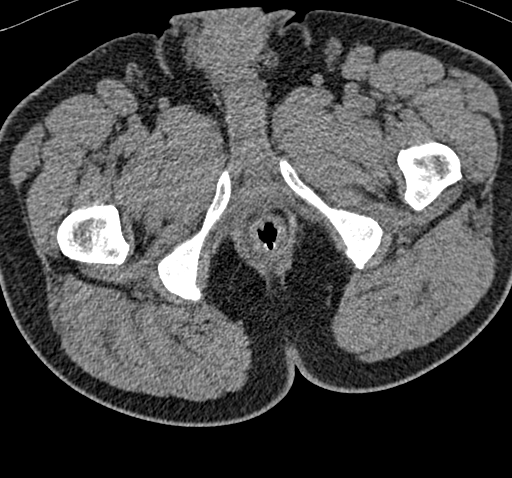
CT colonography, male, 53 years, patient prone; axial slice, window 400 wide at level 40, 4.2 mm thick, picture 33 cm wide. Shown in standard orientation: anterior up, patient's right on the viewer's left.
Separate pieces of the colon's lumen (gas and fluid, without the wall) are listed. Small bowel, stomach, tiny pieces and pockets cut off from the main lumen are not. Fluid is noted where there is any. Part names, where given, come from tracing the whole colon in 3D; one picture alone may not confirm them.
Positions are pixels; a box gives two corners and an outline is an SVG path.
The slice lies about 19 cm below the top of the iliac crests. The open lumen of the colon shows in one place.
Rectum at x1=259 y1=226 x2=275 y2=239: 0.6 cm wide.